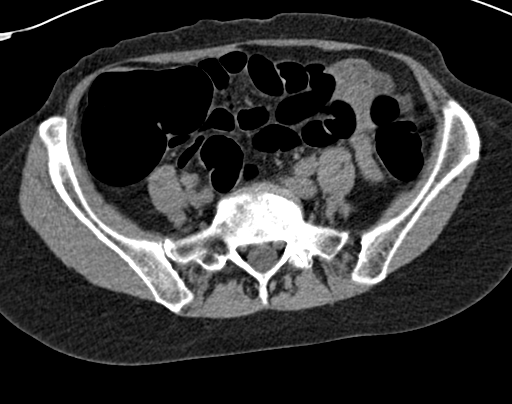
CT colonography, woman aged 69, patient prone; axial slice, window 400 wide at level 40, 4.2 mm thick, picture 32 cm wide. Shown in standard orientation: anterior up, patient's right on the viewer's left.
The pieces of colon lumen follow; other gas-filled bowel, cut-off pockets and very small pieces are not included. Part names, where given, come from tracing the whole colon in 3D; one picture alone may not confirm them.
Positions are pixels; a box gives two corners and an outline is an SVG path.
Height: about 4 cm below the iliac crests. 4 separate pieces of colon lumen.
1. Cecum near the ascending colon, on the patient's right: x1=84 y1=67 x2=211 y2=183; 4.5 cm wide; under 5% fluid, up to 4 mm deep, fluid at x1=111 y1=68 x2=138 y2=73.
2. Sigmoid colon, near the midline: x1=202 y1=137 x2=241 y2=190; 1.8 cm wide; gas only.
3. Junction of the sigmoid and descending colon, on the patient's left: x1=373 y1=99 x2=396 y2=122; 1.3 cm wide; gas only.
4. Junction of the sigmoid and descending colon, on the patient's left: x1=377 y1=123 x2=421 y2=178; 2.3 cm wide; gas-filled, no fluid.